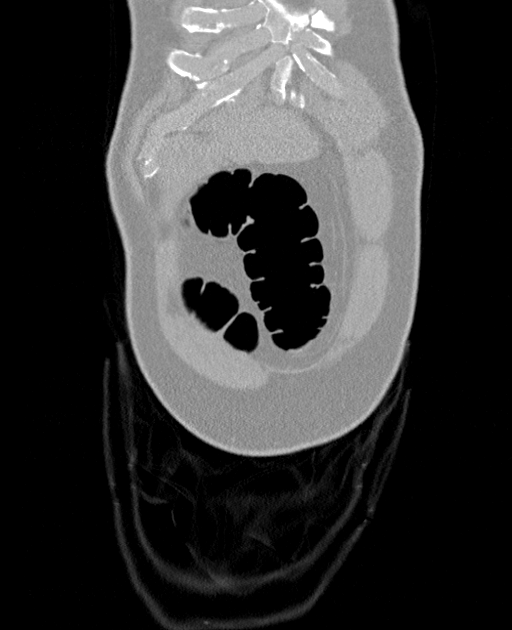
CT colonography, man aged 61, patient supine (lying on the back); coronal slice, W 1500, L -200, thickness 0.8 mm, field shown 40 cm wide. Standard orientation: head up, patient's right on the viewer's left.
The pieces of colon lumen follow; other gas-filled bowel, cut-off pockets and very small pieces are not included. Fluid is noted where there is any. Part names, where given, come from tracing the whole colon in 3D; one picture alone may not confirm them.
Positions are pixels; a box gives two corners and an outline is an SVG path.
3 separate pieces of colon lumen.
Cecum, near the midline, at outline M192 279L201 280L199 290L201 295L208 283H215L226 289L236 299V312L220 328L216 330L210 328L197 316L196 311L187 305L183 295V285Z: 3.0 cm wide. Transverse colon near the right colic (hepatic) flexure, across the midline, at outline M238 169L250 173L249 188L265 173L292 178L306 198L298 209L308 206L317 220L316 233L299 242L320 244L321 259L307 264L320 265L323 277L309 286L327 289L328 311L314 337L296 347L276 344L272 335L284 331H270L264 321L272 306L261 309L252 297L251 284L265 278L248 276L244 257L256 250L242 249L237 238L255 219L247 214L235 234L228 222L226 235L215 236L209 228L202 231L192 211L191 199L212 176Z: 4.0 cm wide. Cecum, near the midline, at x1=224 y1=312 x2=257 y2=350: 2.2 cm wide.